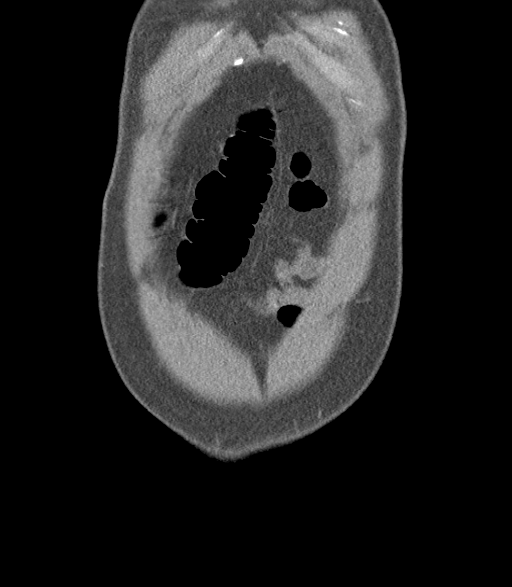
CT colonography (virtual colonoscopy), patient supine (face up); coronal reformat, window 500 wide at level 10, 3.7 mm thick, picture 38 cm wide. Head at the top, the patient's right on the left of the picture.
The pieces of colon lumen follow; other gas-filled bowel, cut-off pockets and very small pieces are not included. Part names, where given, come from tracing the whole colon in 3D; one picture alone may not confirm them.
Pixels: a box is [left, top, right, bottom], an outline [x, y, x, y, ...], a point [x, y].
One piece of colon lumen.
1. Transverse colon, near the midline: outline [258, 116, 269, 121, 270, 126, 258, 125, 270, 131, 270, 135, 254, 134, 268, 141, 263, 144, 272, 150, 273, 158, 268, 171, 263, 173, 270, 180, 264, 199, 257, 201, 260, 208, 256, 219, 249, 223, 252, 233, 245, 237, 247, 247, 233, 268, 224, 274, 217, 272, 219, 280, 193, 283, 184, 275, 179, 251, 184, 242, 191, 246, 194, 243, 187, 233, 189, 223, 197, 225, 206, 220, 194, 212, 195, 202, 202, 199, 197, 197, 198, 185, 213, 172, 228, 178, 221, 165, 232, 157, 226, 153, 229, 142, 239, 131, 248, 134, 245, 126]; 4.0 cm wide; gas only.